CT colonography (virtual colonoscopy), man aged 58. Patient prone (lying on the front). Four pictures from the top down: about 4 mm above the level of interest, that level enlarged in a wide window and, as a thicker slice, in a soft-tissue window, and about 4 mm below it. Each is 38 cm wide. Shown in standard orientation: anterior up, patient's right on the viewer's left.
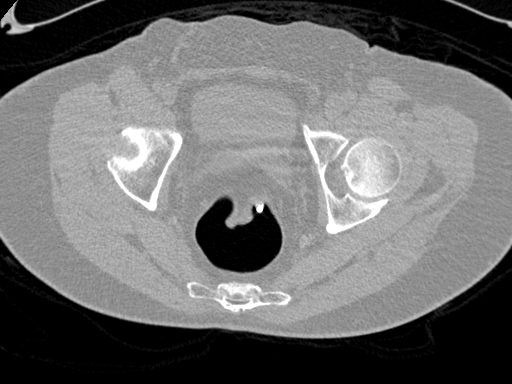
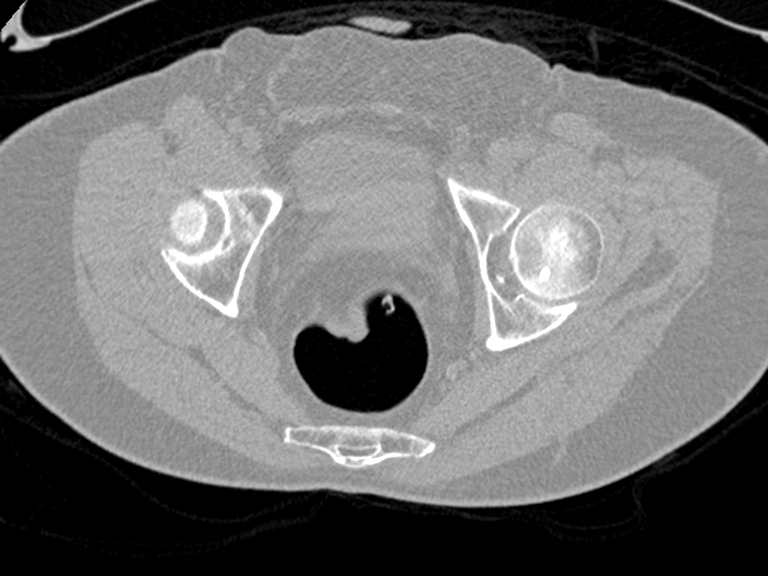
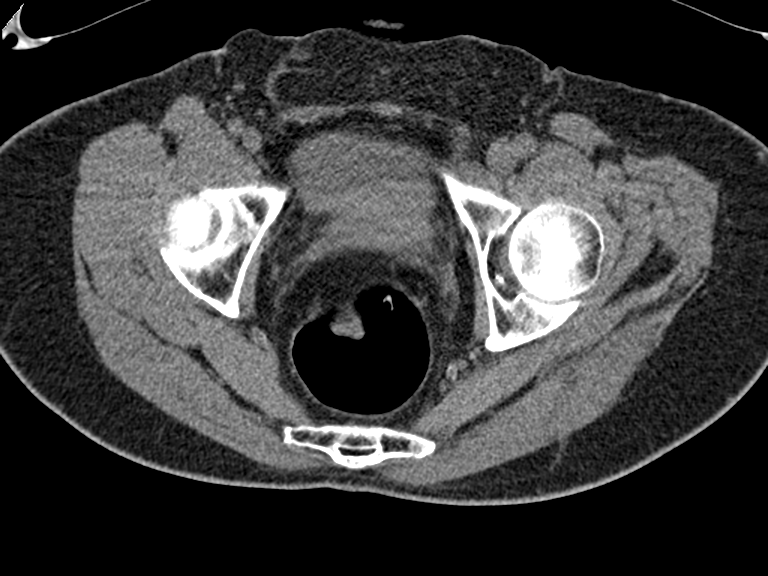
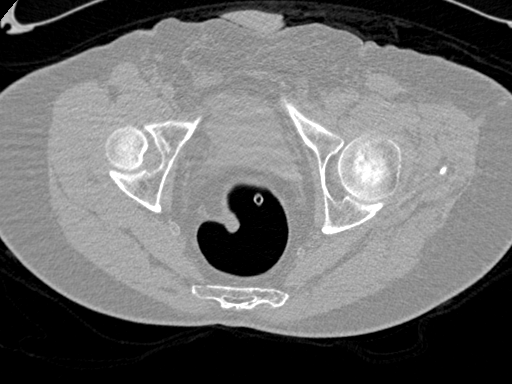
Level: about 13 cm below the iliac crests.
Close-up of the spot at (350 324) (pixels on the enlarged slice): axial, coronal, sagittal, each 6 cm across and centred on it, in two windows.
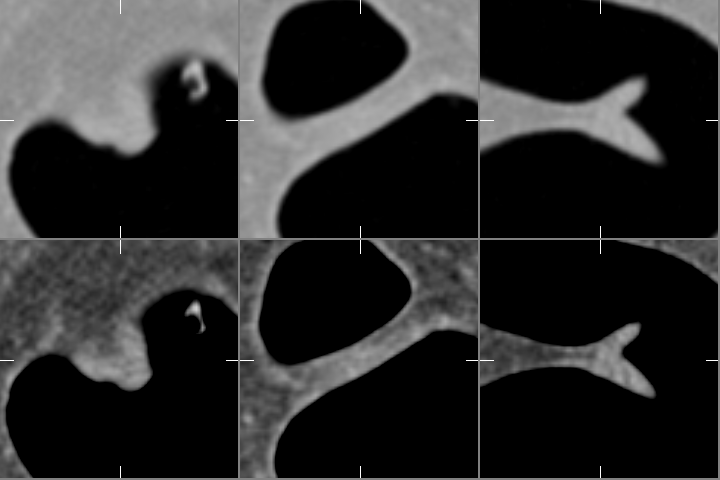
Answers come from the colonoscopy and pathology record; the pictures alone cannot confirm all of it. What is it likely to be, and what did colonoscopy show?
No polyp was recorded on CT colonography or optical colonoscopy, so a look-alike is likely.